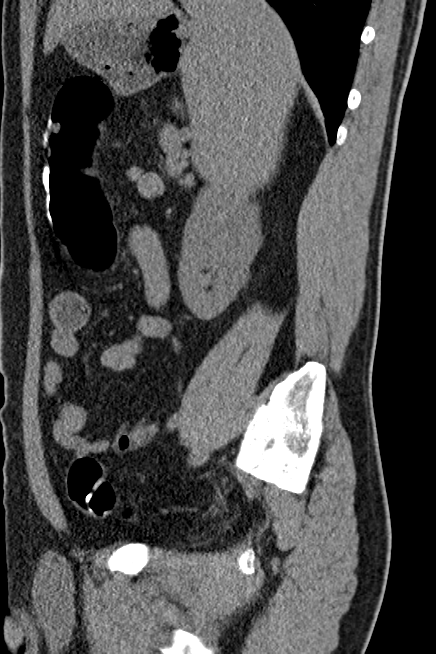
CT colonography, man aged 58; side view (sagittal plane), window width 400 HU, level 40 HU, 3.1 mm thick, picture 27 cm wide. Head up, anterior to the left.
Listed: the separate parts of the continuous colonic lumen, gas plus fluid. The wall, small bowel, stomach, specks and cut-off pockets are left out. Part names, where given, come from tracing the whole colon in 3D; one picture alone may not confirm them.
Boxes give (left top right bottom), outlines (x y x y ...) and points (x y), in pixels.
The fluid lies against the front wall of the bowel, so the patient is prone.
The plane lies 5 cm left of the midline. The open lumen of the colon shows in 3 places.
Loop of colon at outline (75 78 99 83 109 99 105 112 86 129 91 138 83 162 72 168 101 199 109 214 113 253 109 262 102 265 78 262 47 214 43 175 53 157 52 137 64 128 60 120 53 118 50 108 64 86): 3.2 cm wide, a little fluid, tagged bright, near 660 HU, up to 6 mm deep, fluid at (43 165 51 206). Loop of colon at (69 460 99 500): 1.4 cm wide, gas only. Loop of colon at (91 484 112 511): 1.1 cm wide, gas, with bright residue at its wall.